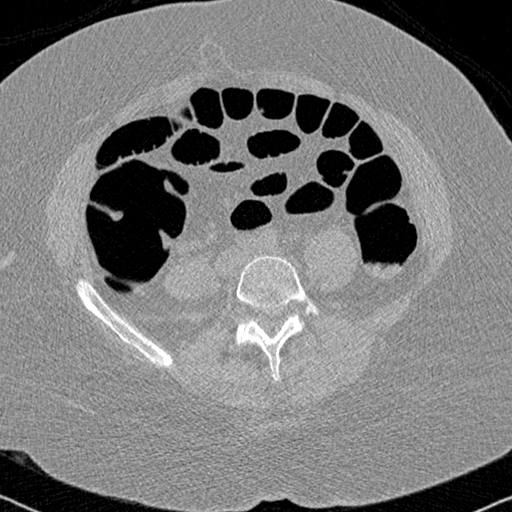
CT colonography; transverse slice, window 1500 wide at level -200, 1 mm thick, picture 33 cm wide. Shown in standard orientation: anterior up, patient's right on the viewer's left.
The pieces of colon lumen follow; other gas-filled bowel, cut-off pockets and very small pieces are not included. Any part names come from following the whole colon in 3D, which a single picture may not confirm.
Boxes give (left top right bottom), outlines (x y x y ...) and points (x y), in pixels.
The fluid lies against the back wall of the bowel, so the patient is supine (face up).
Height: about 1 cm below the iliac crests. 5 separate pieces of colon lumen.
Colonic loop, on the patient's right, at (86 160 187 281): 3.8 cm wide, gas-filled, no fluid. Colonic loop, on the patient's right, at (106 278 129 290): 0.5 cm wide, gas-filled, no fluid. Colonic loop, near the midline, at (231 200 271 229): 1.7 cm wide, no fluid. Colonic loop, on the patient's left, at (286 182 332 213): 1.7 cm wide, filled with gas. Colonic loop, on the patient's left, at outline (381 156 387 156 396 166 399 188 390 198 371 203 361 214 392 204 405 211 416 234 415 245 402 265 388 274 374 272 369 261 364 261 355 226 358 215 347 209 346 193 358 167): 3.4 cm wide, fluid fills about 5%, untagged (30 HU), up to 10 mm deep, fluid at (369 260 402 274).